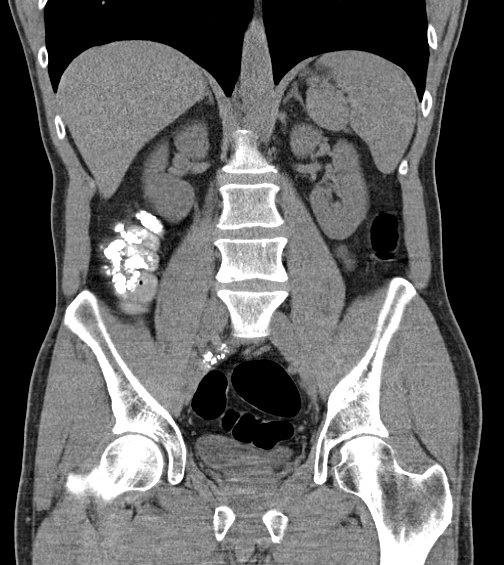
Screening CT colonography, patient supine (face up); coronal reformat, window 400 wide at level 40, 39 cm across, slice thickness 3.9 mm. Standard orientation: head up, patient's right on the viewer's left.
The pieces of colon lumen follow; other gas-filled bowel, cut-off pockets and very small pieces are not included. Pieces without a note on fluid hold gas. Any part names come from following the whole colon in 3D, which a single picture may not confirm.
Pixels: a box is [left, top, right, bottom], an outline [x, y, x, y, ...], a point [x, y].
6 separate pieces of colon lumen.
1. Ascending colon near the cecum, on the patient's right: [98, 210, 164, 316]; 3.9 cm wide; filled with fluid, contrast-tagged, about 230 HU.
2. Sigmoid colon, on the patient's right: [192, 372, 225, 417]; 2.4 cm wide.
3. Sigmoid colon, near the midline: [225, 416, 236, 428]; 0.6 cm wide.
4. Sigmoid colon, near the midline: [233, 361, 298, 414]; 3.5 cm wide.
5. Sigmoid colon, near the midline: outline [245, 416, 256, 421, 257, 425, 260, 427, 270, 423, 286, 423, 291, 426, 292, 432, 287, 437, 276, 439, 272, 445, 268, 446, 256, 444, 251, 435, 248, 441, 238, 439, 233, 434, 233, 430]; 1.6 cm wide.
6. Descending colon, on the patient's left: [374, 217, 395, 250]; 1.7 cm wide.